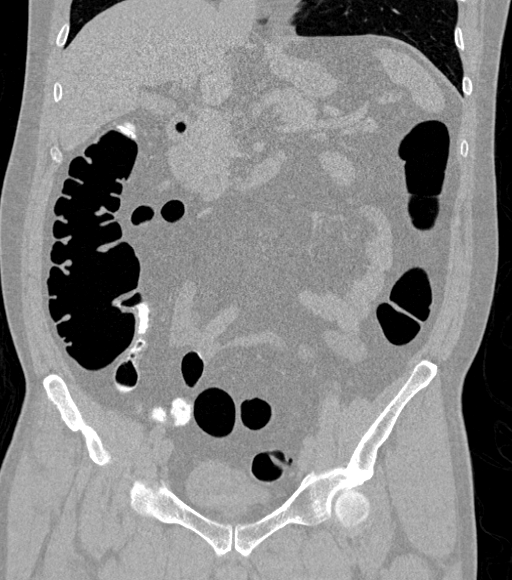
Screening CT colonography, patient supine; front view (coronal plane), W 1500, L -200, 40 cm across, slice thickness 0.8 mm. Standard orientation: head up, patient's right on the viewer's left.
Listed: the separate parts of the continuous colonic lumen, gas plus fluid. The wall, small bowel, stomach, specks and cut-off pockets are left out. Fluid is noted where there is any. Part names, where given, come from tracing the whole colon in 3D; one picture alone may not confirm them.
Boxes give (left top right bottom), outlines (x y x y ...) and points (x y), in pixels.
Colon lumen: 7 pieces.
1. Stretch from the ascending colon to the cecum, on the patient's right: outline (111 130 135 142 136 154 127 177 114 179 120 193 109 193 119 199 118 208 101 205 93 212 110 214 98 225 116 222 121 235 95 250 105 253 124 242 139 270 135 287 110 301 121 314 133 316 130 342 106 365 89 369 69 354 73 342 58 332 57 325 71 315 53 319 49 301 57 295 49 294 47 282 53 266 68 276 65 266 73 262 51 259 54 244 72 238 53 232 55 221 68 222 54 210 59 198 72 198 62 192 64 182 84 183 69 174 70 164 81 157 90 165 85 151); 4.5 cm wide; gas-filled; some tagged residue lies along the wall.
2. Sigmoid colon, on the patient's right: (194 388 234 436); 3.1 cm wide.
3. Sigmoid colon, near the midline: (241 398 270 428); 2.1 cm wide.
4. Sigmoid colon, near the midline: (252 453 280 480); 1.6 cm wide.
5. Junction of the sigmoid and descending colon, on the patient's left: outline (382 303 387 303 396 312 412 319 419 326 419 329 414 336 407 342 400 344 393 343 384 333 377 317 377 308); 2.3 cm wide.
6. Descending colon, on the patient's left: (390 268 430 320); 2.8 cm wide.
7. Descending colon running into the splenic flexure, on the patient's left: (399 121 448 229); 3.5 cm wide.